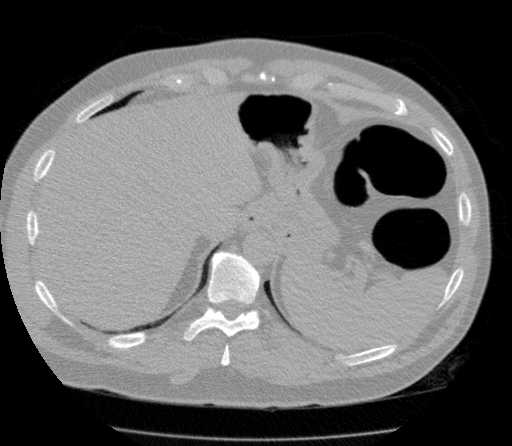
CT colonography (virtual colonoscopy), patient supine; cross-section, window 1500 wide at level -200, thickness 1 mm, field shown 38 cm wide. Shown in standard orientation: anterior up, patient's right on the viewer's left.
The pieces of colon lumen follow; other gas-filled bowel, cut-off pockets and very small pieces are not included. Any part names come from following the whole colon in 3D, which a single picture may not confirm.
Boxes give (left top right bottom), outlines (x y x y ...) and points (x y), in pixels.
The slice lies about 19 cm above the top of the iliac crests. 2 separate pieces of colon lumen.
| Part | Side | Place | Width | Content |
| --- | --- | --- | --- | --- |
| splenic flexure running into the transverse colon | on the patient's left | (335 126 445 205) | 4.6 cm | gas only |
| descending colon near the splenic flexure | on the patient's left | (373 209 449 268) | 4.4 cm | gas-filled, no fluid |
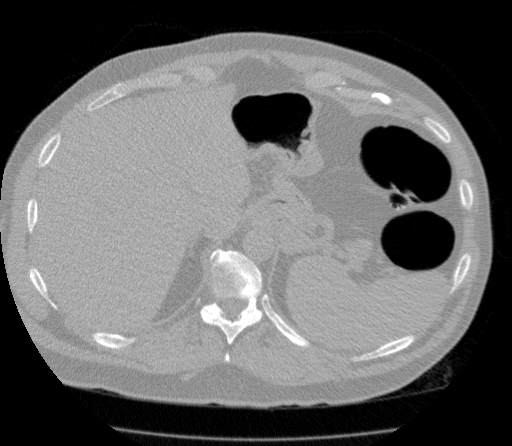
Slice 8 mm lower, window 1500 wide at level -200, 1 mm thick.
Colon lumen: 2 pieces.
| Part | Side | Place | Width | Content |
| --- | --- | --- | --- | --- |
| transverse colon near the splenic flexure | on the patient's left | (362 126 450 201) | 4.1 cm | gas-filled, no fluid |
| descending colon near the splenic flexure | on the patient's left | (382 211 453 269) | 4.2 cm | filled with gas |
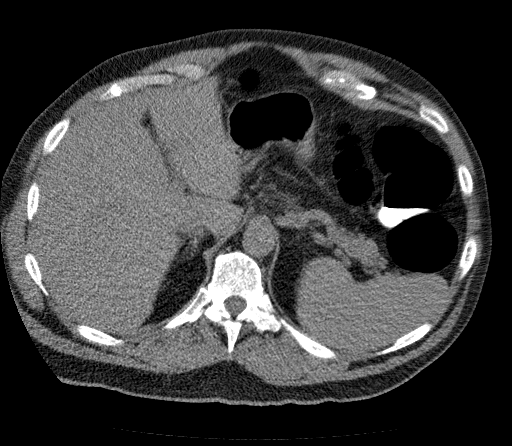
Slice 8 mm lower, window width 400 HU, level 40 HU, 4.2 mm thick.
Colon lumen: 4 pieces.
| Part | Side | Place | Width | Content |
| --- | --- | --- | --- | --- |
| transverse colon | on the patient's left | (337 152 357 174) | 1.2 cm | filled with gas |
| transverse colon | on the patient's left | (342 172 367 199) | 1.7 cm | no fluid |
| transverse colon | on the patient's left | (376 128 450 225) | 4.1 cm | fluid fills about 10%, tagged (1070 HU), up to 16 mm deep, fluid at (385 205 424 225) |
| descending colon | on the patient's left | (390 216 455 270) | 3.8 cm | gas only |